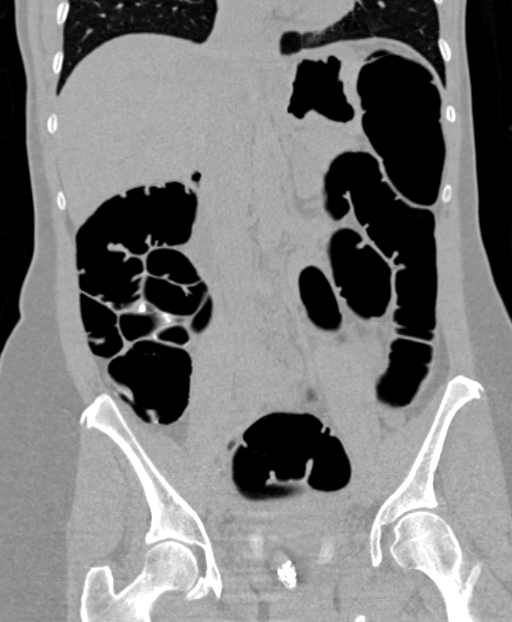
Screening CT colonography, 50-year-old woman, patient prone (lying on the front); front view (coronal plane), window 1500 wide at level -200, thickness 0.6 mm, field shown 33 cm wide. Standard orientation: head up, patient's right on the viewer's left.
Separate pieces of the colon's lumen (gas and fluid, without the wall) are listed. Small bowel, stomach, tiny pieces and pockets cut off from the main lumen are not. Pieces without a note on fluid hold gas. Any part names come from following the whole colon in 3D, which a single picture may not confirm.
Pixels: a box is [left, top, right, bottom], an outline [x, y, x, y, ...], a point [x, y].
The open lumen of the colon shows in 8 places.
Hepatic flexure running into the ascending colon, on the patient's right, at outline [173, 181, 195, 197, 183, 243, 159, 246, 147, 233, 145, 252, 112, 241, 105, 247, 123, 253, 123, 262, 130, 257, 141, 262, 129, 281, 139, 279, 130, 295, 138, 297, 117, 308, 100, 292, 81, 289, 80, 275, 86, 272, 77, 266, 81, 226, 116, 195, 125, 199, 135, 188, 150, 195, 152, 186, 166, 188]: 3.3 cm wide. Upper cecum or lowest ascending colon, on the patient's right, at [109, 341, 190, 422]: 3.9 cm wide. Ascending colon, on the patient's right, at [160, 327, 187, 343]: 1.0 cm wide. Sigmoid colon, on the patient's left, at [234, 413, 349, 497]: 3.7 cm wide. Sigmoid colon near the descending colon, on the patient's left, at outline [346, 152, 370, 155, 377, 163, 380, 182, 393, 192, 394, 200, 432, 214, 436, 288, 434, 325, 428, 330, 430, 339, 399, 332, 406, 327, 395, 320, 395, 312, 401, 308, 396, 275, 407, 267, 395, 263, 399, 251, 393, 250, 387, 256, 377, 246, 367, 232, 369, 223, 361, 224, 357, 218, 349, 190, 341, 194, 348, 208, 340, 218, 334, 218, 327, 208, 327, 174, 333, 161]: 3.1 cm wide. Sigmoid colon, on the patient's left, at [330, 230, 390, 317]: 3.2 cm wide. Descending colon near the splenic flexure, on the patient's left, at [357, 51, 444, 204]: 4.7 cm wide. Junction of the sigmoid and descending colon, on the patient's left, at outline [399, 338, 426, 344, 430, 349, 429, 360, 424, 363, 426, 373, 409, 401, 401, 405, 391, 404, 380, 398, 378, 393, 378, 385, 390, 367, 392, 344]: 2.3 cm wide.